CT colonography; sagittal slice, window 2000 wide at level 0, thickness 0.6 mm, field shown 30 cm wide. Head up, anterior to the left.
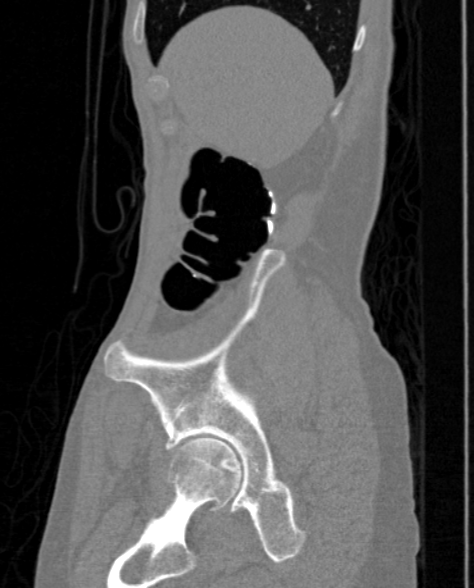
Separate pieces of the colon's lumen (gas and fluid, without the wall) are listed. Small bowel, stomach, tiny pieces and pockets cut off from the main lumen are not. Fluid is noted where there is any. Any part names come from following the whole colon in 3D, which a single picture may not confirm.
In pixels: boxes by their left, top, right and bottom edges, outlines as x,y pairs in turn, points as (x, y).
Position: supine, as the fluid layers on the posterior side.
The plane lies 9 cm right of the midline. 2 separate pieces of colon lumen.
Ascending colon at outline (177,263,187,269,193,278,216,284,211,294,204,297,201,303,193,309,175,308,164,297,162,282,168,270): 2.2 cm wide. Hepatic flexure running into the ascending colon at (l=182, t=149, r=276, b=280): 3.5 cm wide, a little fluid, tagged (840 HU), fluid at (l=265, t=190, r=276, b=235).